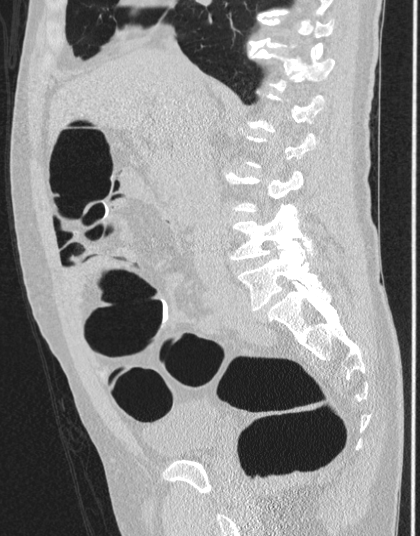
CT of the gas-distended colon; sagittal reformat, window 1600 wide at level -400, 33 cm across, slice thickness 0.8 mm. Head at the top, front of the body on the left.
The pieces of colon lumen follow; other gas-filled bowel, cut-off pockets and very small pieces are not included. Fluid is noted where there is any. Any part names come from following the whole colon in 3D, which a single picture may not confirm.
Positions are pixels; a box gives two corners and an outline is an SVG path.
Patient supine: fluid settles along the posterior wall.
The plane lies 2 cm right of the midline. The open lumen of the colon shows in 8 places.
| Part | Place | Width | Content |
| --- | --- | --- | --- |
| transverse colon | x1=50 y1=129 x2=112 y2=217 | 4.7 cm | gas |
| transverse colon | outline M100 203L104 208L103 215L101 217L96 218L89 224L84 223L83 217L89 211L90 208Z | 1.1 cm | gas, with bright residue at its wall |
| cecum | x1=85 y1=271 x2=167 y2=356 | 4.2 cm | a little fluid, tagged bright, near 960 HU, up to 6 mm deep, fluid at x1=160 y1=299 x2=167 y2=325 |
| transverse colon | x1=86 y1=225 x2=102 y2=239 | 0.8 cm | gas |
| sigmoid colon | x1=112 y1=368 x2=171 y2=421 | 3.8 cm | gas |
| sigmoid colon | x1=160 y1=333 x2=223 y2=385 | 3.7 cm | gas |
| rectosigmoid region | x1=217 y1=357 x2=323 y2=411 | 4.0 cm | gas |
| rectum | x1=238 y1=406 x2=345 y2=477 | 4.5 cm | gas |